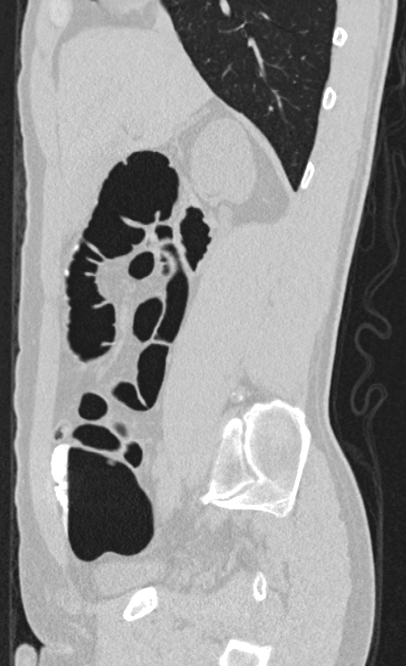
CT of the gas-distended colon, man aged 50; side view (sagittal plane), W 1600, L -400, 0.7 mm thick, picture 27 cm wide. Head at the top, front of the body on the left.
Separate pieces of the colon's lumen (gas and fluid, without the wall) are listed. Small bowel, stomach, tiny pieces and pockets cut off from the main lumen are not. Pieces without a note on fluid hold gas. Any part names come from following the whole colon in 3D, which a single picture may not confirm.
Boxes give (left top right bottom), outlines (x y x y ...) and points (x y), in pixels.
Patient prone (face down): fluid settles along the anterior wall.
The plane lies 5 cm right of the midline. 4 separate pieces of colon lumen.
Cecum at (51 445 152 560): 5.5 cm wide, about 15% fluid, tagged bright, near 690 HU, up to 12 mm deep, fluid at (51 445 69 537). Transverse colon at outline (82 243 101 258 97 260 85 256 86 260 96 265 96 269 84 271 83 274 94 277 96 291 103 299 92 304 91 308 99 309 110 304 114 314 112 341 99 344 109 346 108 349 84 360 69 341 72 307 67 292 70 266): 2.5 cm wide. Cecum near the ascending colon at (73 424 118 449): 1.3 cm wide. Transverse colon near the right colic (hepatic) flexure at outline (144 151 161 154 174 170 175 200 164 219 160 219 159 209 149 223 120 215 125 225 141 228 144 235 139 242 130 244 130 251 106 257 86 240 84 231 111 171 118 163 126 165 131 154): 3.7 cm wide.